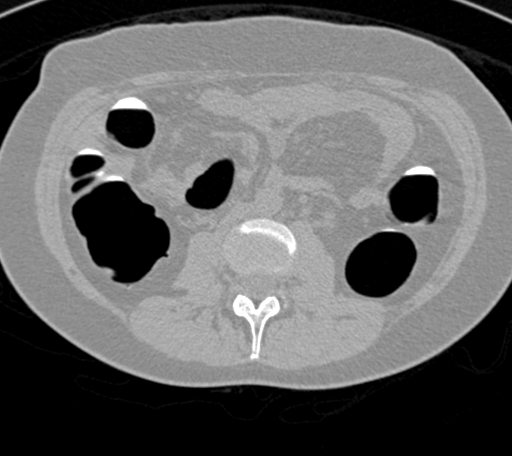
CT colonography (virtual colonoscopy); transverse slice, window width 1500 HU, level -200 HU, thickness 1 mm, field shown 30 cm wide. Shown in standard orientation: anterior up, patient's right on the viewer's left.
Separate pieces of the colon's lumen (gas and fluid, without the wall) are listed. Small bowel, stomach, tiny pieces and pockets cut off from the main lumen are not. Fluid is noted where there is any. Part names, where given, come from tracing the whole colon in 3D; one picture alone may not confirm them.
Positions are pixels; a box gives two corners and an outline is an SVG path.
Position: prone (lying on the front), as the fluid layers on the front side.
Height: about 5 cm above the top of the iliac crests. The open lumen of the colon shows in 5 places.
Ascending colon near the cecum, on the patient's right, at x1=71 y1=149 x2=103 y2=176: 1.3 cm wide, about 25% fluid, tagged (660 HU), up to 5 mm deep, fluid at x1=77 y1=149 x2=101 y2=156. Ascending colon, on the patient's right, at outline M110 175L120 177L142 203L151 206L153 215L168 230L166 255L158 257L134 281L115 280L113 268L95 262L73 215L78 200L110 182L100 176Z: 4.2 cm wide, a little fluid, contrast-tagged, about 630 HU, up to 4 mm deep, fluid at x1=100 y1=175 x2=122 y2=181. Transverse colon, on the patient's right, at x1=107 y1=98 x2=153 y2=147: 2.4 cm wide, about 20% fluid, tagged bright, near 1120 HU, up to 8 mm deep, fluid at x1=112 y1=98 x2=146 y2=110. Descending colon, on the patient's left, at x1=346 y1=232 x2=415 y2=296: 3.4 cm wide. Transverse colon, on the patient's left, at x1=390 y1=167 x2=437 y2=221: 2.5 cm wide, 10% of it is fluid, tagged (1300 HU), up to 6 mm deep, fluid at x1=406 y1=167 x2=433 y2=176.